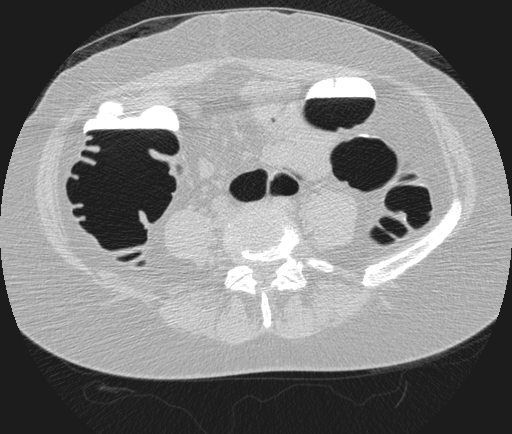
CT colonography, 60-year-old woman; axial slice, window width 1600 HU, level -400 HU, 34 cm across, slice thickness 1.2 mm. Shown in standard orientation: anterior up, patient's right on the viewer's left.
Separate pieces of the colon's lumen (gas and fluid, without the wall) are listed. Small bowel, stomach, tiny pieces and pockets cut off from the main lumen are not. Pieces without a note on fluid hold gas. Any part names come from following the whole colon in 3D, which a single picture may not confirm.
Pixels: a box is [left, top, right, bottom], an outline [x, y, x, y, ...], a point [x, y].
Patient prone (face down): fluid settles along the front wall.
Height: about 1 cm below the top of the iliac crests. Colon lumen: 6 pieces.
| Part | Side | Place | Width | Content |
| --- | --- | --- | --- | --- |
| stretch from the ascending colon to the cecum | on the patient's right | [67, 102, 178, 249] | 4.5 cm | 15% of it is fluid, tagged (1060 HU), up to 21 mm deep, fluid at [85, 102, 176, 132] |
| transverse colon | on the patient's left | [305, 78, 374, 130] | 3.3 cm | fluid fills about 40%, tagged bright, near 1210 HU, up to 15 mm deep, fluid at [308, 78, 374, 99] |
| transverse colon | on the patient's left | [331, 138, 396, 190] | 3.4 cm | gas |
| descending colon | on the patient's left | [372, 228, 393, 243] | 0.7 cm | gas |
| descending colon | on the patient's left | [380, 217, 406, 236] | 0.8 cm | gas |
| descending colon near the sigmoid colon | on the patient's left | [385, 186, 431, 227] | 1.9 cm | gas |